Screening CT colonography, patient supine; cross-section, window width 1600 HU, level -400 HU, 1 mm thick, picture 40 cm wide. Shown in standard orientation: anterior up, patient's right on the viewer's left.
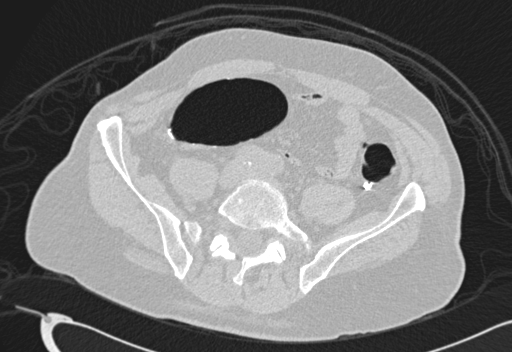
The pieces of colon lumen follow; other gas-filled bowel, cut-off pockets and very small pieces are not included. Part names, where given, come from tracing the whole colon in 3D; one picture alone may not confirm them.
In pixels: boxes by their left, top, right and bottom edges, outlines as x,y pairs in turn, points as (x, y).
Level: about 4 cm below the iliac crests. The open lumen of the colon shows in 2 places.
1. Cecum, near the midline: (l=171, t=79, r=287, b=145); 5.0 cm wide; gas, with bright residue at its wall.
2. Junction of the sigmoid and descending colon, on the patient's left: (l=362, t=144, r=394, b=181); 2.0 cm wide; no fluid.